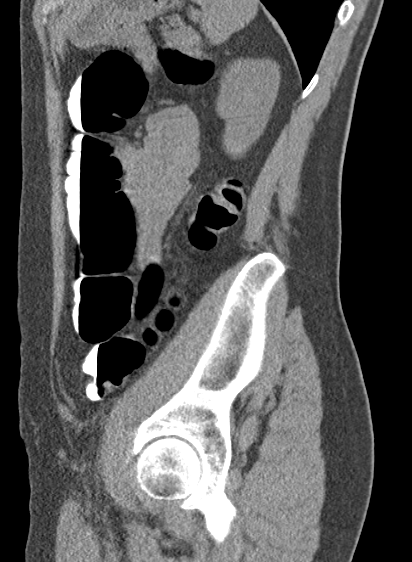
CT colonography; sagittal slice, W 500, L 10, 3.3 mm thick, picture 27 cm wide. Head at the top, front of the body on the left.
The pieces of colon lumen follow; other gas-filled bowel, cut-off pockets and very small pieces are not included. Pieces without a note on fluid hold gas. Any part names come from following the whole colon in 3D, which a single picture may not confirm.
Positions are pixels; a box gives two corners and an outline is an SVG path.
Patient prone: fluid settles along the front wall.
The plane lies 7 cm left of the midline. 8 separate pieces of colon lumen.
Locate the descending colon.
Descending colon running into the left colic (splenic) flexure, x1=165 y1=51 x2=210 y2=82, 1.7 cm wide; x1=190 y1=226 x2=214 y2=247, 1.1 cm wide; outline M205 197L209 198L213 206L220 207L224 209L227 214L233 215L235 218L232 222L220 225L217 228L216 226H212L198 219L197 217L200 204Z, 1.3 cm wide; x1=224 y1=191 x2=239 y2=203, 0.5 cm wide.
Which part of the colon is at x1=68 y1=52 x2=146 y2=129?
Transverse colon, 3.6 cm wide, about 15% fluid, tagged bright, near 910 HU, up to 11 mm deep, fluid at x1=68 y1=77 x2=84 y2=129.
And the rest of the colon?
Transverse colon, x1=66 y1=135 x2=133 y2=273, 3.9 cm wide, fluid fills about 20%, tagged (880 HU), up to 12 mm deep, fluid at x1=66 y1=135 x2=83 y2=239.
Transverse colon, x1=74 y1=277 x2=131 y2=341, 3.5 cm wide, 10% of it is fluid, contrast-tagged, about 650 HU, up to 6 mm deep, fluid at x1=74 y1=280 x2=82 y2=329.
Sigmoid colon near the descending colon, outline M114 338L141 345L142 360L122 375L118 383H115L109 376L101 382H96L97 391L100 392L97 393V397H90L87 389L93 376L84 370V365L96 345L109 343Z, 2.3 cm wide, about 25% fluid, tagged (960 HU), up to 11 mm deep, fluid at x1=84 y1=345 x2=100 y2=397.